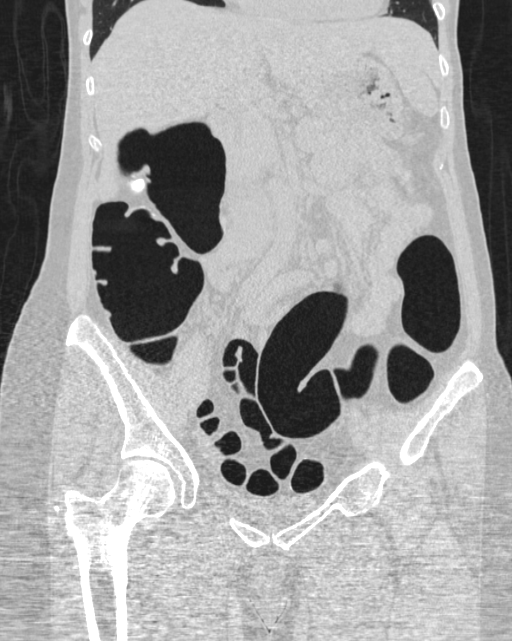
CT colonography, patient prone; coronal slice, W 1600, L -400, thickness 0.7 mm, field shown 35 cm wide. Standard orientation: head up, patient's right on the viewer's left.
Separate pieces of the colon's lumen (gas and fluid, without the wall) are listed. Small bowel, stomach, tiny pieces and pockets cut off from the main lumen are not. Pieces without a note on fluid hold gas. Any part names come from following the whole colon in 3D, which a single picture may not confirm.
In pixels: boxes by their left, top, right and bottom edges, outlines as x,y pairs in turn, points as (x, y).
The open lumen of the colon shows in 8 places.
Ascending colon near the cecum, on the patient's right, at (l=93, t=202, r=202, b=340): 5.0 cm wide. Transverse colon running into the right colic (hepatic) flexure, on the patient's right, at outline (191,123,205,125,220,143,224,155,223,191,217,205,221,236,203,253,187,245,150,199,150,166,143,163,128,171,119,162,119,145,130,133,144,130,155,136,171,127): 5.0 cm wide. Cecum near the ascending colon, on the patient's right, at (l=131, t=338, r=175, b=361): 1.5 cm wide. Transverse colon, on the patient's left, at (l=258, t=292, r=345, b=437): 3.7 cm wide. Sigmoid colon, on the patient's left, at (l=292, t=460, r=322, b=491): 1.8 cm wide. Transverse colon, on the patient's left, at outline (366,346,371,347,376,355,371,367,371,377,368,386,358,397,345,397,341,392,334,371,335,369,341,369,342,371,349,372,357,352): 1.7 cm wide. Sigmoid-descending junction, on the patient's left, at (l=388, t=346, r=432, b=402): 2.8 cm wide. Transverse colon, on the patient's left, at (l=397, t=236, r=459, b=351): 3.9 cm wide.